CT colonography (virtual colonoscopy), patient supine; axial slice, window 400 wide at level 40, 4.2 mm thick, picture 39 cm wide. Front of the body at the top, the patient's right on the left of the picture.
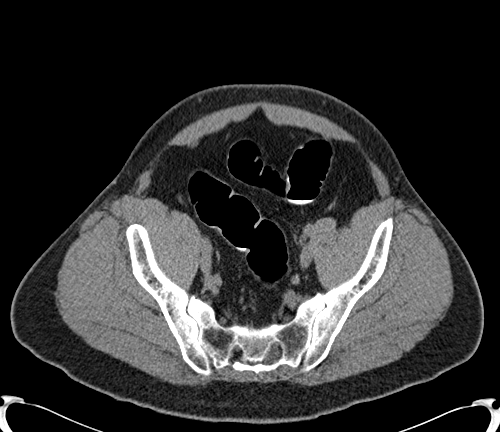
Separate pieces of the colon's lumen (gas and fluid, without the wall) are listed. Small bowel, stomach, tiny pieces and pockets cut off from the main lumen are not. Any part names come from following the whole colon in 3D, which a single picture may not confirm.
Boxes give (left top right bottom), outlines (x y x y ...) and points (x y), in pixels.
The slice lies about 8 cm below the top of the iliac crests. 3 separate pieces of colon lumen.
Sigmoid colon near the rectum, across the midline, at outline (198 174 227 187 227 200 236 196 250 203 257 214 252 231 263 221 274 225 285 249 282 272 273 276 261 274 249 261 249 246 236 245 218 224 210 224 201 218 197 209 200 200 193 200 191 190 192 179): 2.8 cm wide, gas-filled, no fluid. Sigmoid colon, near the midline, at outline (243 142 247 142 255 148 252 163 256 165 260 162 261 164 256 177 258 179 261 178 266 169 271 174 275 173 276 179 281 182 282 190 277 190 270 184 246 181 231 172 229 166 231 151 233 147): 1.8 cm wide, gas only. Sigmoid colon, on the patient's left, at (288 143 329 203): 2.6 cm wide, fluid fills about 5%, tagged (410 HU), up to 4 mm deep, fluid at (290 199 311 203).